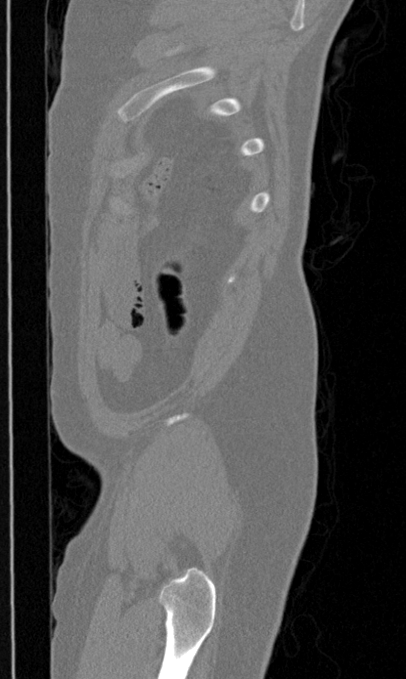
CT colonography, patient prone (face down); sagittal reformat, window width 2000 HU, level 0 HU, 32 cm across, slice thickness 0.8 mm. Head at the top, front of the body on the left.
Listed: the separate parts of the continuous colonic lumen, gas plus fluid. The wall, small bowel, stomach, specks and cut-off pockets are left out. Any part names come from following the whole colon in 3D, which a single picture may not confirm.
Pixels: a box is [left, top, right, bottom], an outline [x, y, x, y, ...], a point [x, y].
The plane lies 14 cm left of the midline. Colon lumen: one piece.
| Part | Place | Width | Content |
| --- | --- | --- | --- |
| descending colon | outline [161, 275, 170, 275, 171, 277, 174, 277, 179, 284, 179, 293, 175, 296, 178, 299, 183, 311, 179, 314, 181, 316, 181, 324, 176, 329, 173, 329, 169, 325, 166, 303, 160, 293, 159, 279] | 1.5 cm | filled with gas |